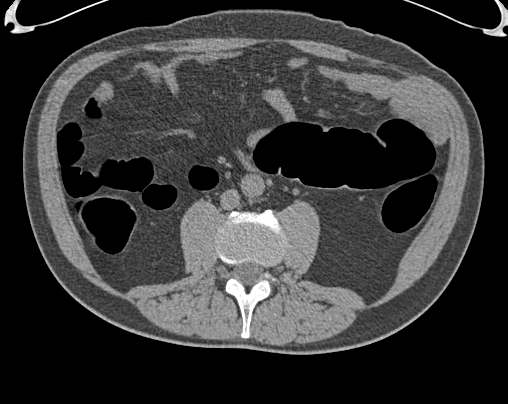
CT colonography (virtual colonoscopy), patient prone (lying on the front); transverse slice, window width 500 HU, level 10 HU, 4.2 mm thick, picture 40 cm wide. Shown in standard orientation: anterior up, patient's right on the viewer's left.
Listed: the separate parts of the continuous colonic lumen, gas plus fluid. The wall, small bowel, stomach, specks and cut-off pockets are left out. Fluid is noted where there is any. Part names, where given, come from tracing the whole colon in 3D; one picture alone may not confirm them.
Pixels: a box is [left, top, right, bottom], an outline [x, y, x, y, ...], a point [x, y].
Level: about 6 cm above the iliac crests. Colon lumen: 3 pieces.
| Part | Side | Place | Width |
| --- | --- | --- | --- |
| ascending colon | on the patient's right | [88, 199, 131, 252] | 3.0 cm |
| sigmoid colon | on the patient's left | [256, 121, 434, 187] | 4.2 cm |
| descending colon | on the patient's left | [383, 177, 434, 230] | 2.9 cm |